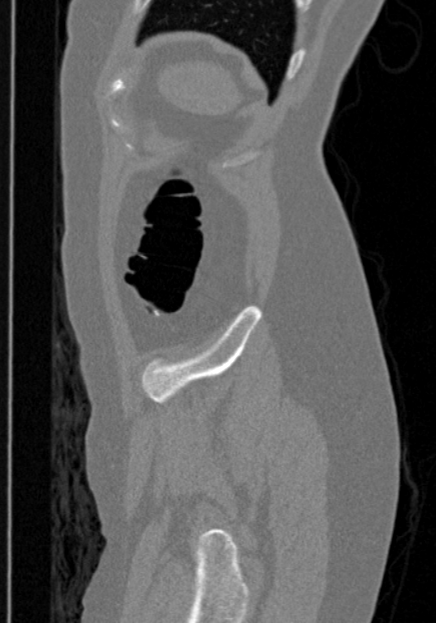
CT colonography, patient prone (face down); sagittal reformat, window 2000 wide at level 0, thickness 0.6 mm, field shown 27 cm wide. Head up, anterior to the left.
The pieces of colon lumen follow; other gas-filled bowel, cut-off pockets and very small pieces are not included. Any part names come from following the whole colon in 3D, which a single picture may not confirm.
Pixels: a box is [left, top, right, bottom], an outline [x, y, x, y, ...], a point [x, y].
The plane lies 13 cm left of the midline. The open lumen of the colon shows in one place.
1. Transverse colon: outline [169, 180, 182, 180, 192, 188, 168, 195, 196, 198, 200, 211, 194, 218, 199, 221, 196, 229, 201, 234, 200, 255, 191, 283, 183, 293, 181, 305, 173, 311, 165, 311, 141, 296, 135, 285, 125, 279, 126, 274, 136, 271, 129, 266, 131, 257, 148, 259, 139, 251, 145, 228, 153, 227, 145, 212]; 3.5 cm wide; filled with gas.